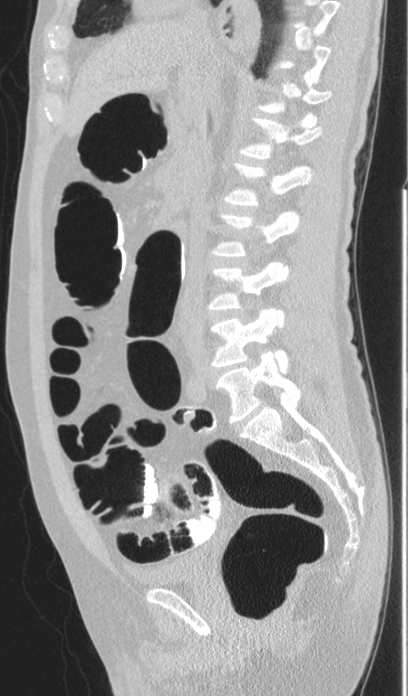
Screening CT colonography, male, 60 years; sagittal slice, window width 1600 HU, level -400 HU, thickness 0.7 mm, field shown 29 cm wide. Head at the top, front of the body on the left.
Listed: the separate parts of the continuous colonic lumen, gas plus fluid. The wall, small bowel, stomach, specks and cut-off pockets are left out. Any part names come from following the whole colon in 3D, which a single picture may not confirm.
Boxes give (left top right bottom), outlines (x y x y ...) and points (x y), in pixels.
Patient supine: fluid settles along the posterior wall.
The plane lies 2 cm right of the midline. The open lumen of the colon shows in 8 places.
Loop of colon at (55 182 125 306): 4.8 cm wide, fluid fills about 5%, tagged bright, near 730 HU, fluid at (113 213 125 279). Loop of colon at outline (120 446 136 451 143 459 141 465 150 465 157 496 150 503 133 501 104 522 101 517 113 508 110 505 94 513 102 503 100 498 86 508 74 471 81 464 90 469 104 468 110 454 107 451): 3.5 cm wide, about 15% fluid, tagged (1850 HU), up to 16 mm deep, fluid at (136 463 157 503). Loop of colon at (78 94 165 181): 4.1 cm wide, gas-filled; some tagged residue lies along the wall. Loop of colon at (127 231 184 336): 3.4 cm wide, a little fluid, tagged bright, near 500 HU, up to 4 mm deep, fluid at (179 246 184 275). Loop of colon at (128 340 179 409): 3.3 cm wide, filled with gas. Loop of colon at (128 506 149 515): 0.6 cm wide, about 55% fluid, contrast-tagged, about 810 HU, up to 7 mm deep, fluid at (140 506 149 515). Loop of colon at outline (222 440 249 454 264 473 289 474 303 482 321 502 320 514 301 513 294 503 283 507 256 507 233 498 206 454 208 448): 2.9 cm wide, filled with gas. Loop of colon at (222 515 327 618): 5.0 cm wide, a little fluid, contrast-tagged, about 370 HU, up to 4 mm deep, fluid at (323 533 327 551).